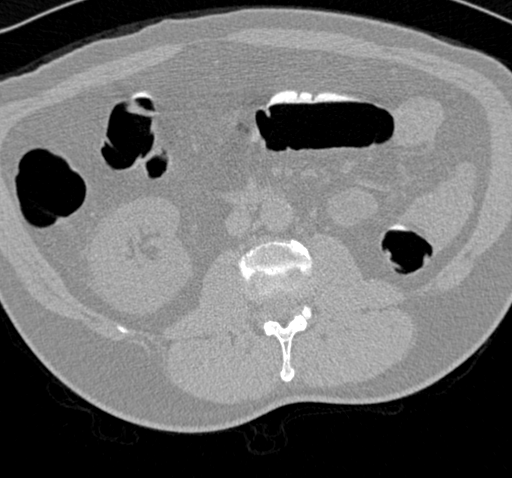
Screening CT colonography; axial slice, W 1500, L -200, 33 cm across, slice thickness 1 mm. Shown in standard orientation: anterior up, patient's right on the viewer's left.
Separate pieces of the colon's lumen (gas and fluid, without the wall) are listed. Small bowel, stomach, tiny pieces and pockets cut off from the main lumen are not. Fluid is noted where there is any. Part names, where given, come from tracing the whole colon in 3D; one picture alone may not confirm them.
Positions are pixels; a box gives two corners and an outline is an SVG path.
Position: prone (lying on the front), as the fluid layers on the front side.
Height: about 7 cm above the iliac crests. 6 separate pieces of colon lumen.
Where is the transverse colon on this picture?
On the patient's right, x1=102 y1=104 x2=152 y2=168, 2.5 cm wide; on the patient's right, x1=134 y1=91 x2=151 y2=108, 0.8 cm wide, fluid fills about 55%, tagged (390 HU), up to 6 mm deep, fluid at x1=134 y1=91 x2=150 y2=99; on the patient's right, x1=147 y1=157 x2=165 y2=176, 1.1 cm wide; on the patient's left, x1=256 y1=91 x2=392 y2=150, 3.4 cm wide, fluid fills about 15%, contrast-tagged, about 510 HU, up to 10 mm deep, fluid at x1=269 y1=91 x2=359 y2=106.
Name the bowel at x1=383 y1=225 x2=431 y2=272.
Descending colon, 2.1 cm wide, about 10% fluid, tagged (370 HU), up to 4 mm deep, fluid at x1=390 y1=225 x2=408 y2=231.
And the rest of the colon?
Ascending colon, on the patient's right, x1=16 y1=149 x2=84 y2=226, 3.7 cm wide.
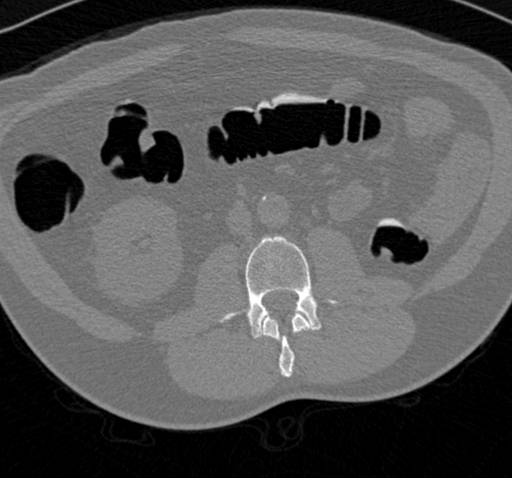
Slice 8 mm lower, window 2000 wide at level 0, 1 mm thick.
7 separate pieces of colon lumen.
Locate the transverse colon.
On the patient's right, outline M123 116H135L145 121L137 137L141 156L156 144L154 133L163 131L176 138L181 150L182 167L175 181L168 180L167 171L156 182L147 180L141 174L122 178L114 173L116 168L124 165L119 154H115L107 164L103 162L101 151L109 135V123L113 118Z, 2.0 cm wide; on the patient's right, x1=118 y1=104 x2=145 y2=114, 0.5 cm wide; across the midline, outline M289 93L341 104L344 113L339 141L328 143L322 132L318 144L312 147L305 145L277 153L268 149L264 155L256 151L253 157L248 153L242 159L236 156L231 163L222 154L212 155L210 129L216 127L226 141L229 134L223 119L233 107H254L252 116L259 125L263 115L259 105Z, 3.5 cm wide, about 10% fluid, tagged bright, near 480 HU, fluid at x1=258 y1=93 x2=327 y2=109 and x1=232 y1=106 x2=255 y2=112; on the patient's left, x1=348 y1=107 x2=360 y2=141, 0.7 cm wide; on the patient's left, x1=363 y1=111 x2=379 y2=139, 1.0 cm wide.
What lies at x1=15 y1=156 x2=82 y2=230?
Ascending colon, 3.2 cm wide.
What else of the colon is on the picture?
Descending colon, on the patient's left, outline M384 219H393L399 222L406 233L416 236L419 242L425 241L427 250L424 255L412 262L395 261L393 260V252L384 245L379 246L377 254L374 253L372 249L374 237L379 228V223Z, 1.8 cm wide, about 10% fluid, contrast-tagged, about 620 HU, up to 6 mm deep, fluid at x1=379 y1=219 x2=402 y2=228.
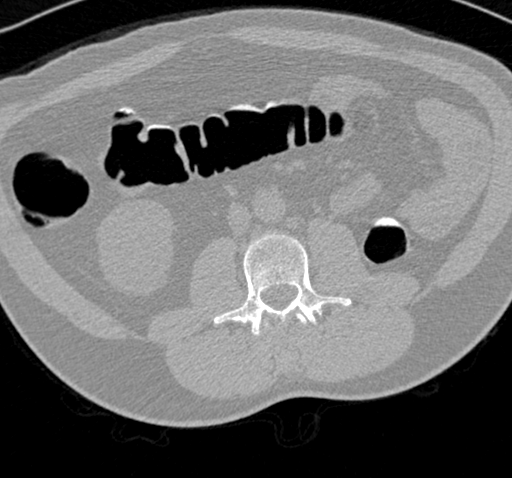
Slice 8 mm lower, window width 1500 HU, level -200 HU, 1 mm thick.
6 separate pieces of colon lumen.
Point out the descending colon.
On the patient's left, x1=365 y1=218 x2=405 y2=262, 2.2 cm wide, fluid fills about 15%, tagged (610 HU), up to 7 mm deep, fluid at x1=374 y1=218 x2=400 y2=228.
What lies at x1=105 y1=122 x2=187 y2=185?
Transverse colon, 2.6 cm wide, gas, with bright residue at its wall.
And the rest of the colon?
Ascending colon, on the patient's right, x1=14 y1=154 x2=87 y2=215, 3.4 cm wide.
Transverse colon, near the midline, outline M283 101H294L303 109V144H296L295 125L290 121L285 149L235 168H214L207 176L199 173L196 163L191 169L180 136L182 128L197 127L199 144L205 148L207 119L218 118L228 127L225 113L233 106L249 105L263 114L269 103Z, 3.1 cm wide, about 5% fluid, tagged (400 HU), up to 6 mm deep, fluid at x1=267 y1=101 x2=296 y2=109 and x1=231 y1=105 x2=262 y2=113.
Transverse colon, near the midline, x1=309 y1=107 x2=324 y2=141, 1.0 cm wide.
Transverse colon, on the patient's left, x1=330 y1=114 x2=342 y2=134, 0.8 cm wide.